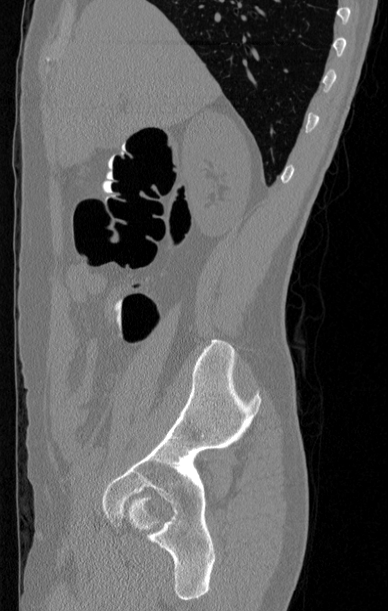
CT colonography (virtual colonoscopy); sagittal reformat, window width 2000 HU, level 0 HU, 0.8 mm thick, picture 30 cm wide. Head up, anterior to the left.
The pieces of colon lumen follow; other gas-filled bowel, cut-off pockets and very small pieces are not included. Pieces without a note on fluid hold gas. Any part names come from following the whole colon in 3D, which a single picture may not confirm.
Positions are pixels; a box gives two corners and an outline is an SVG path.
Position: prone (face down), as the fluid layers on the front side.
The plane lies 7 cm right of the midline. Colon lumen: 2 pieces.
1. Loop of colon: outline M148 128L165 134L175 174L166 193L149 186L158 198L138 191L162 207L161 214H151L164 224L162 237L144 235L156 252L138 267L114 260L90 264L72 238L76 208L87 200L101 202L109 217L104 227L112 232L108 241H120L115 224L128 222L113 215L106 198L127 201L118 190L113 197L103 188L108 162L112 156L133 159L127 141Z; 3.1 cm wide; under 5% fluid, contrast-tagged, about 940 HU, fluid at x1=103 y1=157 x2=117 y2=197.
2. Loop of colon: x1=115 y1=294 x2=158 y2=341; 3.1 cm wide; about 10% fluid, tagged (620 HU), up to 6 mm deep, fluid at x1=115 y1=301 x2=122 y2=334.